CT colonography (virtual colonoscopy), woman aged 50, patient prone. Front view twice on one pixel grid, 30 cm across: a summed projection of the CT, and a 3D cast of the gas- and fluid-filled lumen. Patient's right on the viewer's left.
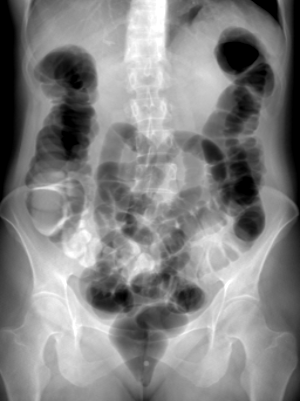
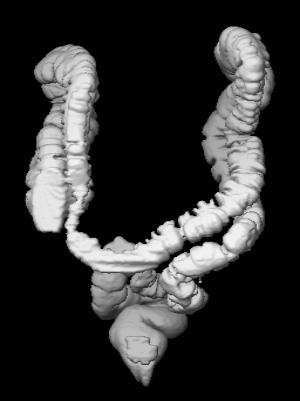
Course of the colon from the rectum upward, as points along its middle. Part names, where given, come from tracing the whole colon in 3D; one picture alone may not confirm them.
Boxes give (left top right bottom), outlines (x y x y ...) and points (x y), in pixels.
Rectum: (146 376) to (134 343) to (149 318) to (168 322).
Rectosigmoid region: (168 322) to (159 312) to (132 298).
Sigmoid colon: (132 298) to (105 303) to (108 269) to (124 250) to (145 276) to (149 287) to (182 299) to (185 307) to (183 296) to (182 269) to (215 253) to (241 236) to (247 232).
Sigmoid-descending junction: (247 232) to (251 225) to (246 196) to (236 182).
Descending colon: (236 182) to (223 150) to (229 118) to (249 97) to (261 80) to (235 61) to (237 56).
Left colic (splenic) flexure: (237 56) to (243 42) to (257 72) to (254 80).
Transverse colon: (254 80) to (247 112) to (245 144) to (248 172) to (237 199) to (206 222) to (169 240) to (134 259) to (96 253) to (72 226) to (81 188) to (77 152) to (77 113) to (84 78) to (80 71).
Hepatic flexure: (80 71) to (58 63) to (58 79).
Ascending colon: (58 79) to (75 113) to (64 140) to (53 156).
Upper cecum or lowest ascending colon: (53 156) to (46 172).
Cecum: (46 172) to (53 209) to (53 219).
The colon measures 187 cm along its middle. Lumen volume: 1,200 mL gas, 170 mL fluid. Widest in the rectum, 3.7 cm. Above the top of the iliac crests, the splenic flexure rises 14 cm and the hepatic flexure 12 cm. The transverse colon dips 8 cm below the top of the iliac crests.